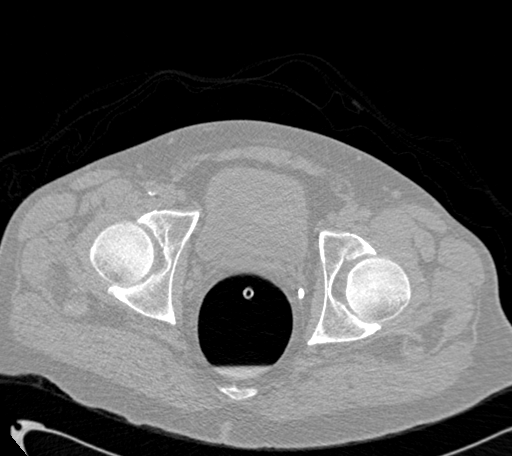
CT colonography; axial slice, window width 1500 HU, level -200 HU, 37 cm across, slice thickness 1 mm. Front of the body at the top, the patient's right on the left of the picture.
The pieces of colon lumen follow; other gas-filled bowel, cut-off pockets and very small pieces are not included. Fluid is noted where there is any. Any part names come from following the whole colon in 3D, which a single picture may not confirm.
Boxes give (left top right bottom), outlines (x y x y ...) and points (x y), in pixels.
Position: supine (face up), as the fluid layers on the posterior side.
Height: about 14 cm below the top of the iliac crests. The open lumen of the colon shows in one place.
1. Rectum, near the midline: (198 276 291 379); 6.7 cm wide; 10% of it is fluid, near 140 HU, up to 12 mm deep, fluid at (212 364 270 379).